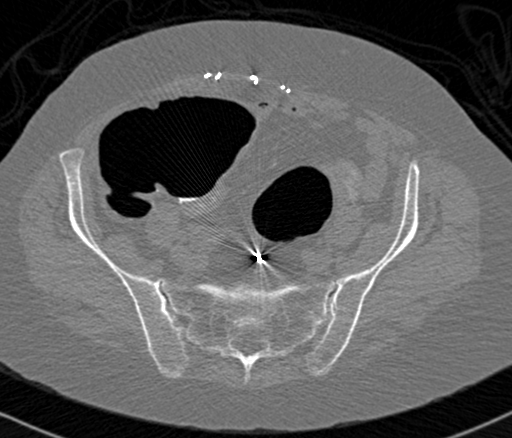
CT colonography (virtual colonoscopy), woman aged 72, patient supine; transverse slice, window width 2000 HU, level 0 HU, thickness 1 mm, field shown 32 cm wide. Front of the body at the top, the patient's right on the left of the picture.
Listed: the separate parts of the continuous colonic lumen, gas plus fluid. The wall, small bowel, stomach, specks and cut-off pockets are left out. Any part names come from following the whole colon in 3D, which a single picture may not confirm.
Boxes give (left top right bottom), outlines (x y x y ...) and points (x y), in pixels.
Level: about 6 cm below the iliac crests. 2 separate pieces of colon lumen.
1. Loop of colon, on the patient's right: (100 97 254 216); 5.7 cm wide; a little fluid, tagged bright, near 580 HU, up to 4 mm deep, fluid at (175 196 202 202).
2. Loop of colon, near the midline: (253 167 331 240); 4.0 cm wide; gas only.
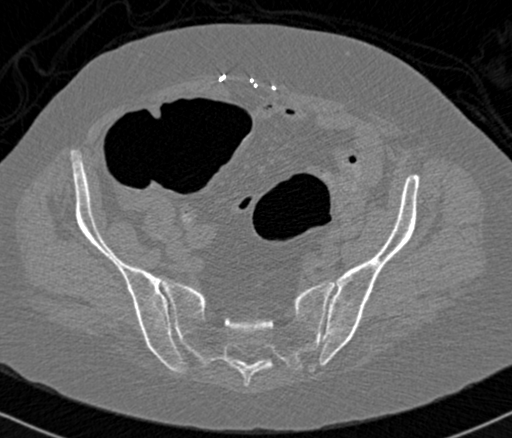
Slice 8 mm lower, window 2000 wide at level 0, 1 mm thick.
2 separate pieces of colon lumen.
1. Loop of colon, on the patient's right: (104 98 251 193); 4.9 cm wide; filled with gas.
2. Loop of colon, near the midline: (253 174 330 239); 3.3 cm wide; filled with gas.
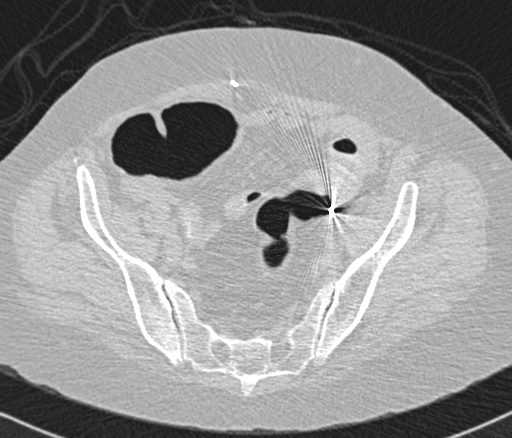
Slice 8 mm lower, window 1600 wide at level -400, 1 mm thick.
2 separate pieces of colon lumen.
1. Loop of colon, on the patient's right: (112 103 236 179); 3.8 cm wide; no fluid.
2. Loop of colon, near the midline: outline (297 191 317 195 327 205 328 202 324 197 327 196 330 206 327 207 320 202 318 203 320 206 312 206 326 210 328 213 302 219 290 210 286 229 279 235 285 242 286 252 276 265 270 265 271 262 266 260 264 251 279 240 257 224 258 212 269 200 289 201 285 198); 1.9 cm wide; gas-filled; some tagged residue lies along the wall.